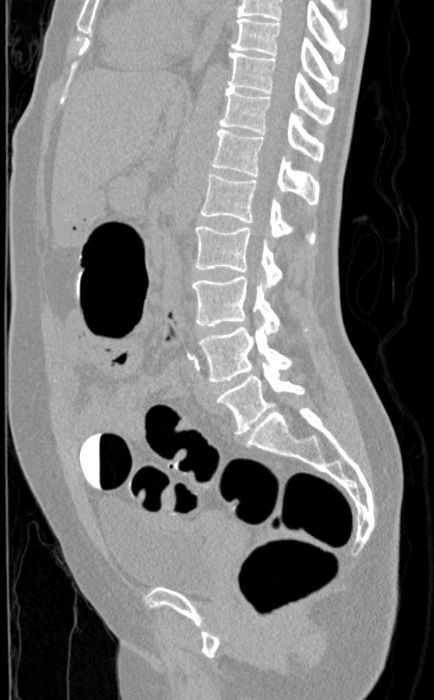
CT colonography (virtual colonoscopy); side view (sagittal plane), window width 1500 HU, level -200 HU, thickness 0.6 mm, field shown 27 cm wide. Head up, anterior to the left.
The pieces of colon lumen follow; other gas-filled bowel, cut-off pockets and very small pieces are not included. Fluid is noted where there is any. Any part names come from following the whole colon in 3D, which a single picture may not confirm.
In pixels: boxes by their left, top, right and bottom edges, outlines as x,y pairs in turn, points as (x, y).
Patient prone (lying on the front): fluid settles along the front wall.
The plane lies 1 cm left of the midline. The open lumen of the colon shows in 8 places.
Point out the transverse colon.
(l=76, t=223, r=147, b=337), 4.2 cm wide, under 5% fluid, contrast-tagged, about 460 HU, up to 5 mm deep, fluid at (l=76, t=273, r=83, b=300).
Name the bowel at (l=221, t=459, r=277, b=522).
Sigmoid colon, 2.6 cm wide.
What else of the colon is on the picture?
Sigmoid colon, (l=80, t=434, r=130, b=489), 3.1 cm wide, fluid fills about 40%, tagged bright, near 980 HU, up to 14 mm deep, fluid at (l=80, t=434, r=102, b=488).
Sigmoid colon, outline (144,467,155,468,163,473,168,480,168,483,160,491,159,508,156,510,149,510,144,506,143,504,147,494,144,487,140,488,136,494,132,489,132,482,136,473), 1.4 cm wide.
Sigmoid colon, outline (155,406,165,406,176,413,179,419,173,427,175,433,194,430,216,450,216,467,210,478,201,481,196,478,192,469,180,469,180,462,188,453,185,447,177,449,170,458,160,455,151,447,146,437,146,416), 1.8 cm wide.
Sigmoid colon, (l=175, t=484, r=195, b=512), 1.1 cm wide.
Rectum, (l=239, t=540, r=336, b=612), 3.8 cm wide.
Rectosigmoid region, (l=282, t=473, r=351, b=547), 3.2 cm wide.